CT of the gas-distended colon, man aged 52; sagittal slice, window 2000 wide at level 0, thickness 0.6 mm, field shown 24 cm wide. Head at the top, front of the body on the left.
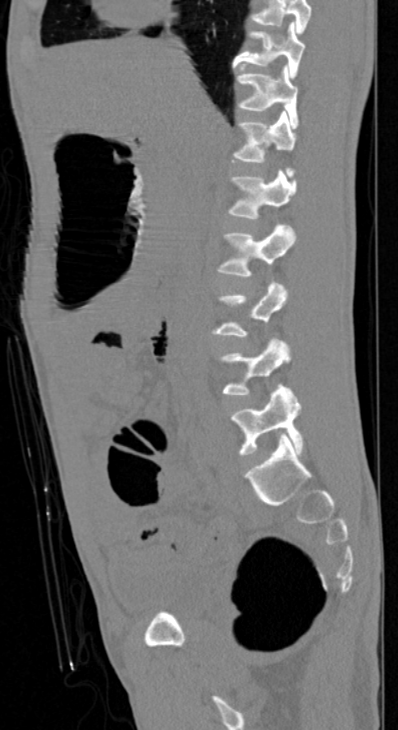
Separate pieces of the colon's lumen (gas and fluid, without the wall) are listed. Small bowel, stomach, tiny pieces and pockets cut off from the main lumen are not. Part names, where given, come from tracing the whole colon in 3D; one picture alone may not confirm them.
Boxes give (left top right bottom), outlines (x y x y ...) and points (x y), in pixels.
Position: supine (lying on the back), as the fluid layers on the posterior side.
The plane lies 2 cm right of the midline. The open lumen of the colon shows in 5 places.
| Part | Place | Width | Content |
| --- | --- | --- | --- |
| transverse colon running into the hepatic flexure | (55 134 141 308) | 4.3 cm | a little fluid, contrast-tagged, about 470 HU, up to 9 mm deep, fluid at (128 172 141 202) |
| cecum | (108 447 160 505) | 2.7 cm | filled with gas |
| cecum | outline (123 428 128 429 143 445 152 451 152 453 143 453 142 451 135 450 130 446 123 445 115 441 114 437 116 435 121 435 123 433) | 0.8 cm | no fluid |
| cecum near the ascending colon | outline (138 421 148 421 158 426 158 428 162 431 165 438 164 449 156 449 147 438 133 428 133 425) | 1.0 cm | gas-filled, no fluid |
| rectum | (232 538 327 651) | 5.2 cm | a trace of fluid |